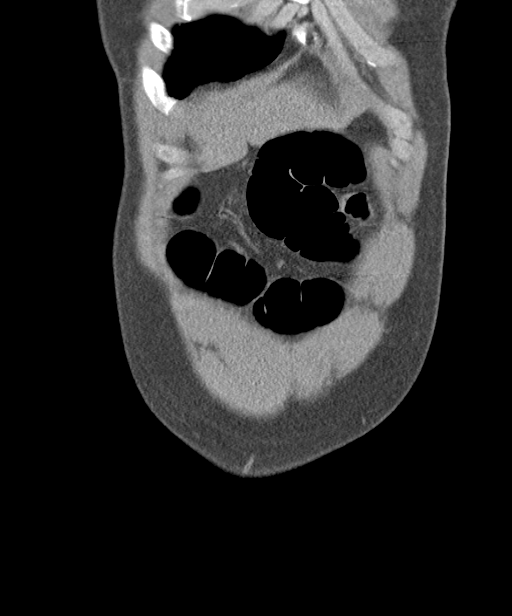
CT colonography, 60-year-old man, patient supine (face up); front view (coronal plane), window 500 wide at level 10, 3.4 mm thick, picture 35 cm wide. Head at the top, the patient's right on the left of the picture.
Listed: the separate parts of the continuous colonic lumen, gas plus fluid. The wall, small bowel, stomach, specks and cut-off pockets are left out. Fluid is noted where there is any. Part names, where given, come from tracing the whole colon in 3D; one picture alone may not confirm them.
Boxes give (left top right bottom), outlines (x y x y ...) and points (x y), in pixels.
Colon lumen: 5 pieces.
1. Transverse colon, on the patient's right: (169 233 213 285); 2.7 cm wide.
2. Transverse colon near the hepatic flexure, on the patient's right: (179 197 192 209); 0.7 cm wide.
3. Transverse colon, near the midline: (208 252 263 300); 2.3 cm wide.
4. Transverse colon, on the patient's left: (248 132 364 259); 3.6 cm wide.
5. Transverse colon, on the patient's left: (255 280 341 330); 2.6 cm wide.